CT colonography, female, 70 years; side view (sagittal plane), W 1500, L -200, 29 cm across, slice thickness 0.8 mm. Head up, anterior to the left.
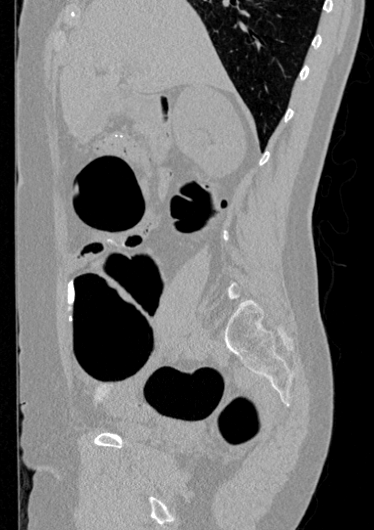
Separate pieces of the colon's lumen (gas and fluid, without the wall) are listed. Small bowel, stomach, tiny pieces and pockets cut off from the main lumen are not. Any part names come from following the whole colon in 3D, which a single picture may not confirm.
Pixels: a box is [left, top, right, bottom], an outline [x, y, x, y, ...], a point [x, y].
The fluid lies against the front wall of the bowel, so the patient is prone.
The plane lies 4 cm right of the midline. The open lumen of the colon shows in 6 places.
| Part | Place | Width | Content |
| --- | --- | --- | --- |
| cecum | [68, 273, 152, 381] | 6.0 cm | a little fluid, tagged (1500 HU), up to 6 mm deep, fluid at [68, 282, 75, 304] and [68, 306, 73, 320] |
| transverse colon | [73, 157, 144, 231] | 4.8 cm | gas-filled, no fluid |
| ascending colon near the cecum | outline [112, 254, 120, 254, 129, 260, 142, 255, 153, 261, 162, 288, 152, 315, 106, 272, 106, 262] | 2.9 cm | no fluid |
| sigmoid colon | [144, 366, 223, 420] | 3.6 cm | gas only |
| ascending colon | [171, 182, 212, 232] | 2.1 cm | gas only |
| upper rectum or lowest sigmoid colon | [219, 398, 258, 443] | 3.0 cm | gas-filled, no fluid |